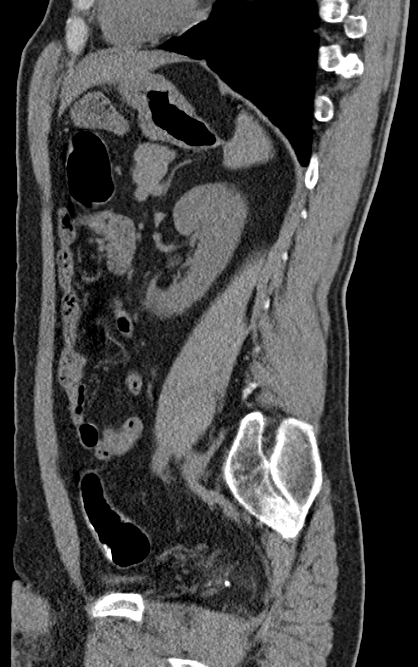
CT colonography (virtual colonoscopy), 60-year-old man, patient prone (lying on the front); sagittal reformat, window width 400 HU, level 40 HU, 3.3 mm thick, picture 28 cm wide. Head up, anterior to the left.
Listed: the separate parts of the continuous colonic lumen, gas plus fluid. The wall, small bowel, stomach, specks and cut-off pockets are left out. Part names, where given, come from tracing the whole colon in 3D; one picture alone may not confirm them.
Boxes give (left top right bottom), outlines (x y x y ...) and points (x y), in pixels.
The plane lies 4 cm left of the midline. The open lumen of the colon shows in 2 places.
Transverse colon at (68 134 111 199): 2.6 cm wide, no fluid. Sigmoid colon at outline (88 476 95 477 101 500 109 512 117 518 116 526 131 525 145 539 147 548 140 559 120 564 109 557 107 549 112 547 111 537 101 540 86 508 83 482): 2.2 cm wide, under 5% fluid, contrast-tagged, about 480 HU, up to 5 mm deep, fluid at (107 548 113 558).